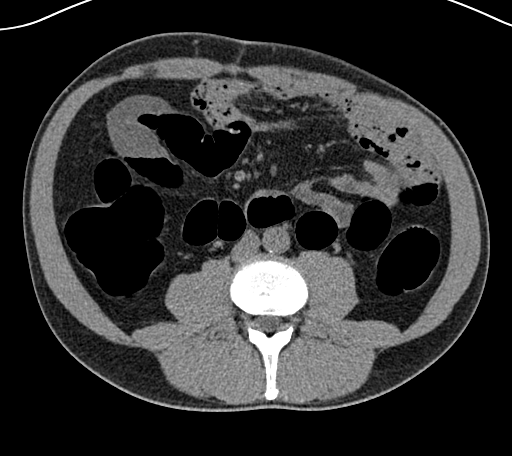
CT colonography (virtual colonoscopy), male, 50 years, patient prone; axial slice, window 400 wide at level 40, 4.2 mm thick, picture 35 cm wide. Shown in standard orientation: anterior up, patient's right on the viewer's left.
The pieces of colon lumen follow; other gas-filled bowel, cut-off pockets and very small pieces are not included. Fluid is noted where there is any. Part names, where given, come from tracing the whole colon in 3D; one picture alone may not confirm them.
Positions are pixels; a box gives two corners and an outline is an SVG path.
The slice lies about 3 cm above the top of the iliac crests. Colon lumen: 3 pieces.
1. Cecum near the ascending colon, on the patient's right: outline M138 188L153 193L162 211L157 231L137 239L144 246L156 244L161 255L138 286L112 292L103 287L95 271L80 258L96 250L101 241L98 238L75 249L68 241L66 228L78 212L109 209Z; 3.7 cm wide.
2. Descending colon, on the patient's left: x1=379 y1=274 x2=397 y2=291; 0.7 cm wide.
3. Descending colon, on the patient's left: x1=381 y1=230 x2=437 y2=287; 3.2 cm wide.